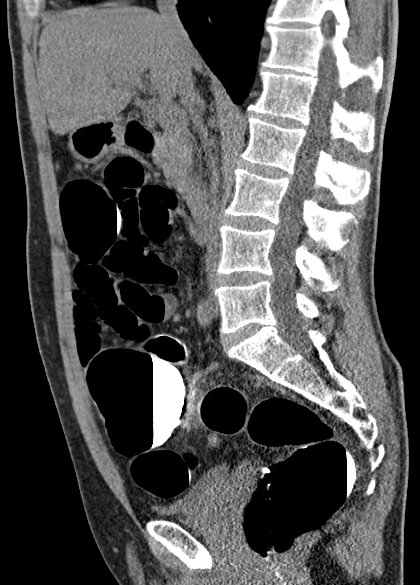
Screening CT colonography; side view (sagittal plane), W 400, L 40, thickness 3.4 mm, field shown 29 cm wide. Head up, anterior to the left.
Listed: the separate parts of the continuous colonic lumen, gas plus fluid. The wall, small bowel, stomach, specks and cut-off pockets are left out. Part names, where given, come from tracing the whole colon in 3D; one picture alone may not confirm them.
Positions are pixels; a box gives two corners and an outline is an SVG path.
Patient supine (face up): fluid settles along the back wall.
The plane lies 1 cm right of the midline. The open lumen of the colon shows in 7 places.
1. Transverse colon: x1=61 y1=181 x2=115 y2=258; 3.5 cm wide; gas-filled; some tagged residue lies along the wall.
2. Cecum near the ascending colon: x1=88 y1=350 x2=183 y2=453; 5.6 cm wide; about 30% fluid, contrast-tagged, about 2110 HU, up to 24 mm deep, fluid at x1=149 y1=356 x2=183 y2=447.
3. Sigmoid colon: x1=132 y1=452 x2=187 y2=495; 2.9 cm wide; filled with gas.
4. Sigmoid colon: x1=202 y1=389 x2=244 y2=431; 2.8 cm wide; gas only.
5. Rectum: outline M262 481V496L259 498L263 502V523L266 542L264 546V554L262 551H259L253 547L247 536L248 531L246 530L247 510L252 503L251 502L254 500Z; 1.3 cm wide; gas, with bright residue at its wall.
6. Upper rectum or lowest sigmoid colon: x1=250 y1=399 x2=329 y2=444; 3.0 cm wide; gas-filled, no fluid.
7. Rectum: outline M323 444H337L349 453L354 467L350 492L322 523L300 531L286 548L278 550L273 541L274 497L272 481H267L271 477L268 468L290 459L298 451Z; 4.7 cm wide; 5% of it is fluid, tagged (790 HU), up to 8 mm deep, fluid at x1=344 y1=451 x2=354 y2=496.